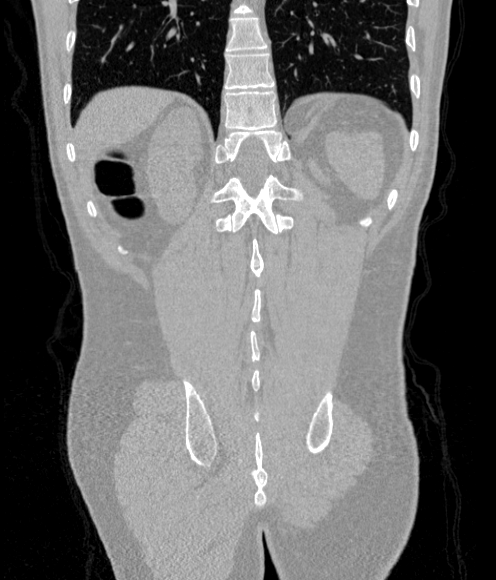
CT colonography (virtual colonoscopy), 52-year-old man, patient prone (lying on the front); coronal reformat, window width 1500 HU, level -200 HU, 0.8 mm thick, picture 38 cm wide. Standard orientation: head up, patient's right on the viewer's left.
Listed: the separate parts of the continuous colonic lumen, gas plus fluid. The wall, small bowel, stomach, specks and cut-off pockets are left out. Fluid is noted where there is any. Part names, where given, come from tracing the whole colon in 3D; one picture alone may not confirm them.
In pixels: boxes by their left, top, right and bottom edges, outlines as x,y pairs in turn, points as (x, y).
The open lumen of the colon shows in 2 places.
1. Hepatic flexure running into the ascending colon, on the patient's right: (l=96, t=161, r=133, b=194); 2.5 cm wide.
2. Ascending colon near the hepatic flexure, on the patient's right: (l=113, t=198, r=142, b=218); 1.3 cm wide.